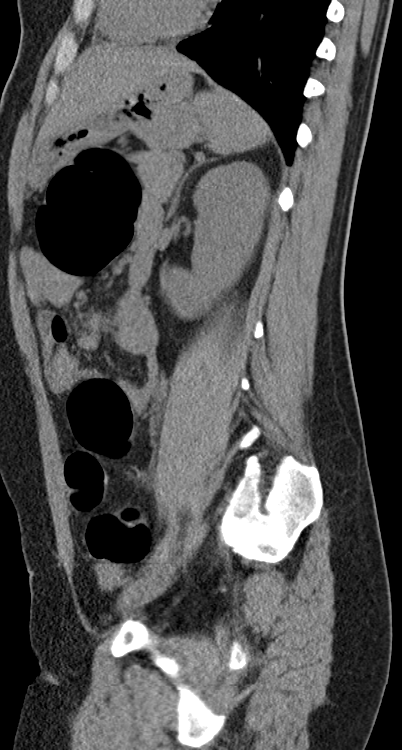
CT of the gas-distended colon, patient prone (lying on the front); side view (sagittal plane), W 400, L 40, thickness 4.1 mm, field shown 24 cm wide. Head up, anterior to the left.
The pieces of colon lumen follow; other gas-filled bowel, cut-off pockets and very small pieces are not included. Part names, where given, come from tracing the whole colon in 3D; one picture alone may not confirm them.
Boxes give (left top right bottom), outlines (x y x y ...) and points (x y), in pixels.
The plane lies 3 cm left of the midline. Colon lumen: 5 pieces.
1. Transverse colon: (38 152 138 274); 4.6 cm wide; no fluid.
2. Sigmoid colon: (65 454 102 485); 1.8 cm wide; gas-filled, no fluid.
3. Sigmoid colon: (69 381 130 451); 3.5 cm wide; gas-filled, no fluid.
4. Sigmoid colon: (73 492 99 507); 0.7 cm wide; gas only.
5. Sigmoid colon: (88 516 148 560); 2.0 cm wide; filled with gas.